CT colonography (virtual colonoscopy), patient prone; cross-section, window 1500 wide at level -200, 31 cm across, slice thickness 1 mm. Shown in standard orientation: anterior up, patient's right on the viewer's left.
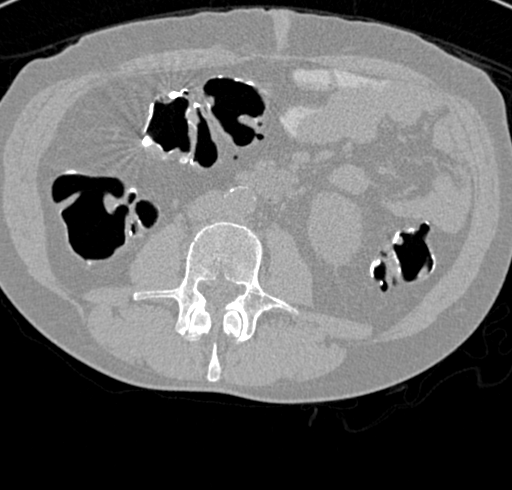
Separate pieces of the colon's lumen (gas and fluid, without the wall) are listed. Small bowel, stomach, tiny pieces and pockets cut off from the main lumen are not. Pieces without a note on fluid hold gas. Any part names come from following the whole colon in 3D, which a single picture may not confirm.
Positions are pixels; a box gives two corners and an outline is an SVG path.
The slice lies about 3 cm above the iliac crests. Colon lumen: 7 pieces.
1. Ascending colon, on the patient's right: x1=53 y1=175 x2=127 y2=258; 3.0 cm wide; gas, with bright residue at its wall.
2. Ascending colon near the hepatic flexure, on the patient's right: x1=136 y1=201 x2=156 y2=226; 1.1 cm wide.
3. Transverse colon near the hepatic flexure, on the patient's right: x1=147 y1=91 x2=189 y2=151; 2.2 cm wide; fluid fills about 10%, contrast-tagged, about 1450 HU, up to 8 mm deep, fluid at x1=163 y1=91 x2=182 y2=103.
4. Transverse colon, near the midline: outline M198 112L205 121L209 133V138L213 143L216 151V158L209 166H204L196 159H194L198 142V125L201 122Z; 1.3 cm wide.
5. Transverse colon, near the midline: outline M212 79H230L250 86L256 92L263 104L262 112L255 116L241 113L236 120L252 129L256 135H261V138L254 135L243 145L234 141L233 136L225 130L212 111L215 97L206 93L204 89L207 82Z; 2.1 cm wide; gas, with bright residue at its wall.
6. Descending colon, on the patient's left: x1=374 y1=263 x2=386 y2=290; 0.6 cm wide; gas, with bright residue at its wall.
7. Descending colon, on the patient's left: outline M422 224L428 227L422 239L431 259V266L429 269V258L427 256L414 278L407 280L404 277L401 262L394 246L403 244L404 239L401 235L402 233L414 235Z; 1.7 cm wide; gas, with bright residue at its wall.
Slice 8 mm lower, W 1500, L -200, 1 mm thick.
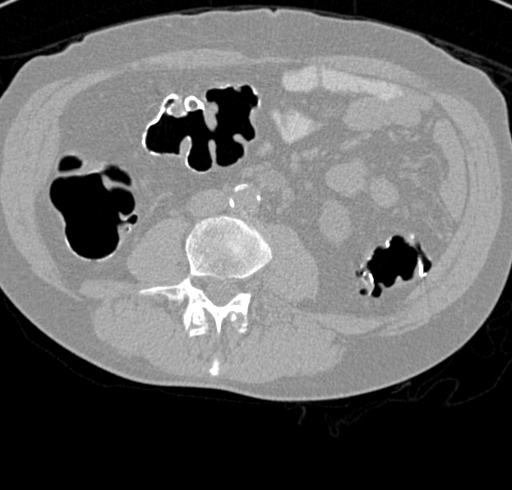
5 separate pieces of colon lumen.
1. Ascending colon, on the patient's right: x1=50 y1=174 x2=133 y2=257; 3.2 cm wide; gas, with bright residue at its wall.
2. Ascending colon, on the patient's right: x1=60 y1=157 x2=80 y2=169; 0.7 cm wide.
3. Ascending colon, on the patient's right: x1=105 y1=167 x2=129 y2=183; 0.7 cm wide.
4. Transverse colon, near the midline: outline M244 86L256 97L247 116L253 137L247 139L239 132L231 136L242 148L235 161L226 165L217 162V144L213 138L207 140L211 161L204 170L189 163L193 145L189 134L180 140L177 153L155 151L147 146V125L165 107L178 119L183 117L180 113L187 97L192 105L195 99L200 100L204 105L203 122L214 132L219 105L208 100L207 92L227 88L240 92Z; 2.1 cm wide; about 10% fluid, tagged bright, near 800 HU, up to 12 mm deep, fluid at x1=180 y1=97 x2=204 y2=116 and x1=147 y1=107 x2=172 y2=129.
5. Descending colon, on the patient's left: outline M395 236L402 238L409 247L419 252L416 255V262L409 278L404 279L397 274L388 286L382 281H378L377 285L380 292L375 296L372 294L375 288L374 277L368 267V262L373 258L377 248L387 249Z; 1.9 cm wide; gas-filled; some tagged residue lies along the wall.
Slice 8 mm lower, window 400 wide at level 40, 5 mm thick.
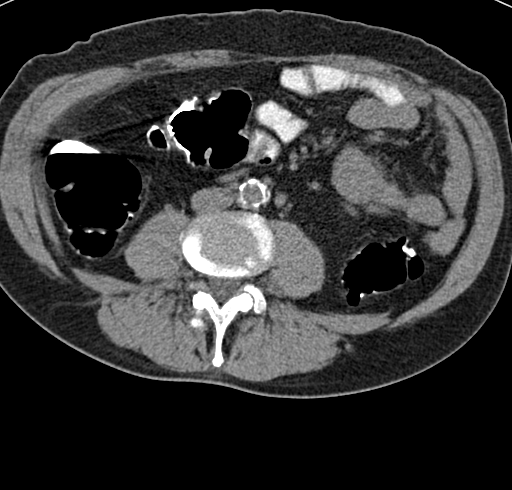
The open lumen of the colon shows in 5 places.
1. Ascending colon, on the patient's right: x1=48 y1=141 x2=139 y2=225; 3.0 cm wide; fluid fills about 10%, tagged bright, near 1790 HU, up to 9 mm deep, fluid at x1=52 y1=141 x2=100 y2=155.
2. Ascending colon, on the patient's right: x1=75 y1=235 x2=109 y2=253; 1.1 cm wide.
3. Transverse colon, near the midline: outline M238 91L249 100V107L236 126V134L246 140L245 150L230 164L215 166L210 161L214 148L208 145L196 157L179 140L171 116L182 106H190L193 112L204 116L213 101L225 93Z; 2.3 cm wide; a little fluid, contrast-tagged, about 1190 HU, fluid at x1=171 y1=106 x2=192 y2=119.
4. Descending colon, on the patient's left: outline M401 239L404 240L399 245L403 280L399 281L396 268L390 274L388 287L379 289L363 286L358 290L357 301L349 302L348 295L351 288L346 273L352 263L371 245L378 246L383 253L391 255L392 245L399 243Z; 2.2 cm wide.
5. Descending colon, on the patient's left: x1=411 y1=260 x2=421 y2=275; 0.6 cm wide.